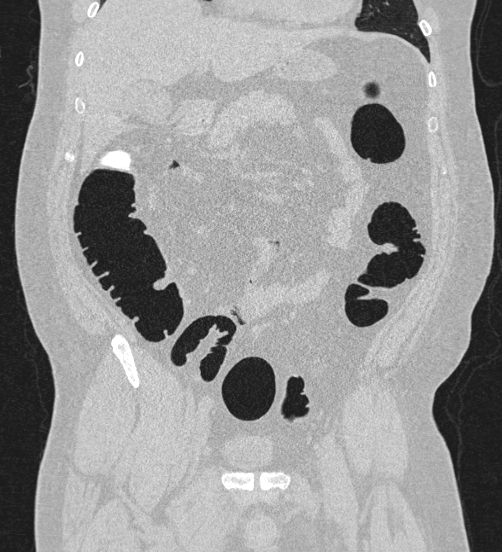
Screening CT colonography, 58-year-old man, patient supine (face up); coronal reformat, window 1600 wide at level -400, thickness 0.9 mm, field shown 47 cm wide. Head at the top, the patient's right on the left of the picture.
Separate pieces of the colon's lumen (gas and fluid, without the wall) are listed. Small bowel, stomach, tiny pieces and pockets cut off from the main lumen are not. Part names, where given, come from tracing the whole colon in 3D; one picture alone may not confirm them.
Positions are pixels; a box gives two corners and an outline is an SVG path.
The open lumen of the colon shows in 8 places.
| Part | Side | Place | Width | Content |
| --- | --- | --- | --- | --- |
| stretch from the ascending colon to the cecum | on the patient's right | outline M96 170L131 175L134 201L130 206L135 209L127 217L138 219L145 226L142 233L153 239L165 266L163 276L152 287L159 291L174 283L181 299L182 316L172 333L166 328L162 330V339H146L135 325L139 317L131 318L116 304L122 298L112 297L115 286L105 289L99 280L110 271L94 273L92 268L98 260L88 262L84 251L89 247L81 245L78 235L82 232L74 229L82 185Z | 5.0 cm | gas-filled, no fluid |
| ascending colon | on the patient's right | x1=101 y1=150 x2=129 y2=168 | 1.7 cm | filled with fluid, tagged bright, near 580 HU |
| upper rectum or lowest sigmoid colon | near the midline | x1=222 y1=357 x2=274 y2=420 | 4.9 cm | no fluid |
| sigmoid colon | on the patient's left | x1=282 y1=377 x2=307 y2=417 | 1.9 cm | gas only |
| junction of the sigmoid and descending colon | on the patient's left | outline M352 284L368 290V292L357 296L356 300L381 299L386 303V313L369 325L358 326L354 324L349 319L345 309V294L348 287Z | 2.4 cm | no fluid |
| descending colon | on the patient's left | x1=351 y1=104 x2=404 y2=163 | 4.5 cm | gas only |
| descending colon | on the patient's left | outline M391 202L404 207L414 221L415 225L411 229L416 230L419 237L411 240L419 242L424 253L418 255L422 261L411 277L406 276L403 281L390 287L373 286L358 280L367 273L371 259L377 254L389 255L399 251V246L390 241L381 244L373 241L368 229L375 210Z | 3.5 cm | no fluid |
| descending colon near the splenic flexure | on the patient's left | x1=366 y1=84 x2=376 y2=95 | 0.6 cm | gas-filled, no fluid |